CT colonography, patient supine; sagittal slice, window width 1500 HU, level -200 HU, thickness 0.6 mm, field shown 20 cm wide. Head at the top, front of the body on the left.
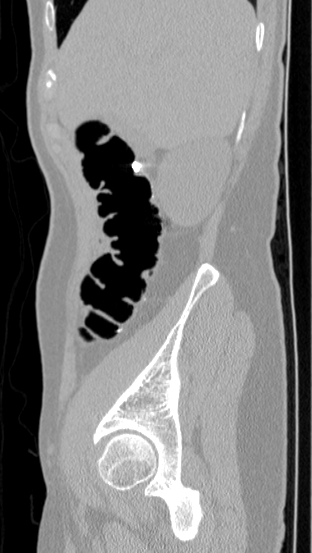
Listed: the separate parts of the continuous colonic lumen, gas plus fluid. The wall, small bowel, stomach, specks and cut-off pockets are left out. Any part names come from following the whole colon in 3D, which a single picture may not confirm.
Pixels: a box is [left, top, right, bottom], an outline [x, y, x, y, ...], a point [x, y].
The plane lies 7 cm right of the midline. Colon lumen: 2 pieces.
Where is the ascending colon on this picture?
Outline [89, 122, 108, 129, 95, 145, 115, 136, 130, 148, 128, 164, 135, 177, 147, 180, 148, 201, 160, 225, 154, 264, 139, 274, 145, 286, 138, 300, 121, 298, 132, 306, 122, 322, 81, 296, 86, 277, 106, 287, 91, 272, 100, 257, 109, 253, 116, 265, 124, 264, 111, 243, 119, 237, 104, 231, 118, 212, 99, 214, 99, 193, 112, 192, 103, 187, 104, 179, 92, 187, 83, 171, 85, 154, 76, 132], 2.6 cm wide, gas, with bright residue at its wall; outline [91, 312, 102, 317, 109, 323, 117, 326, 117, 328, 114, 330, 115, 333, 113, 336, 103, 337, 100, 334, 93, 331, 90, 327, 88, 327, 85, 321], 1.0 cm wide, no fluid.